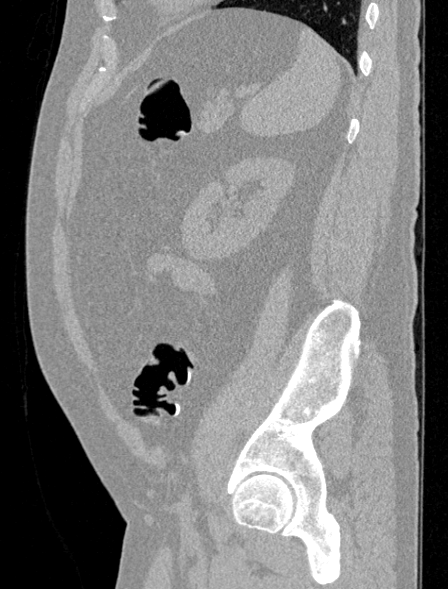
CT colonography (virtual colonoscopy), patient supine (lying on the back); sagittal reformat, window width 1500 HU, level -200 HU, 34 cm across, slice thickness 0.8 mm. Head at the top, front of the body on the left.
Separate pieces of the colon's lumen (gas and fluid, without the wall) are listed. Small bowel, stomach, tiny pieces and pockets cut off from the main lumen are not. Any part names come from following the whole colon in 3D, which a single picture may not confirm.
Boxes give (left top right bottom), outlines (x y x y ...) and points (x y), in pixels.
The plane lies 7 cm left of the midline. Colon lumen: 2 pieces.
1. Sigmoid colon near the descending colon: outline (162 343 167 344 174 351 184 352 192 366 186 367 186 380 182 384 178 382 173 370 168 371 166 377 173 384 173 388 168 389 163 384 155 393 158 396 165 394 156 400 178 405 179 412 170 414 162 406 156 406 151 408 152 412 149 410 145 414 137 414 134 410 136 408 147 410 149 407 145 404 134 404 134 401 140 400 133 393 133 390 140 389 134 384 136 378 146 366 157 366 160 363 154 351 158 344); 1.8 cm wide; a little fluid, contrast-tagged, about 860 HU, up to 5 mm deep, fluid at (174 406 180 414).
2. Descending colon running into the left colic (splenic) flexure: (139 81 190 140); 3.2 cm wide; no fluid.